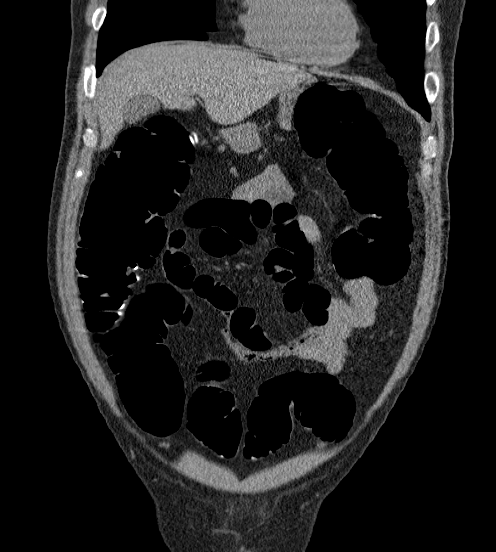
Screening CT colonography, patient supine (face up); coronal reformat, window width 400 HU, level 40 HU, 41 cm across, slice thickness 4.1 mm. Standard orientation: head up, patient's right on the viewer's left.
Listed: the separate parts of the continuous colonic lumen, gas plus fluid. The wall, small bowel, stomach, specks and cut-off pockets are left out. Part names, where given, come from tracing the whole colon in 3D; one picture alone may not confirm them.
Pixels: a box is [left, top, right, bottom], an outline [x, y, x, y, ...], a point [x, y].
The open lumen of the colon shows in 7 places.
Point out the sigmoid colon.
On the patient's right, outline [154, 288, 164, 288, 182, 300, 176, 321, 160, 317, 165, 332, 163, 335, 157, 331, 161, 341, 153, 342, 168, 351, 182, 382, 178, 426, 164, 434, 141, 426, 127, 409, 117, 380, 121, 371, 114, 371, 109, 363, 117, 353, 104, 347, 110, 334, 127, 325, 138, 300, 149, 297], 5.0 cm wide, filled with gas; on the patient's right, [188, 388, 240, 455], 2.7 cm wide, no fluid; on the patient's left, outline [294, 373, 326, 374, 336, 379, 336, 386, 348, 392, 353, 400, 349, 425, 342, 435, 323, 438, 313, 425, 304, 425, 303, 407, 298, 407, 297, 416, 296, 400, 290, 397, 286, 406, 290, 428, 285, 442, 265, 453, 249, 453, 247, 435, 255, 441, 259, 439, 249, 426, 248, 413, 253, 402, 261, 397, 264, 384], 3.8 cm wide, gas only.
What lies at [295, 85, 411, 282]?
Transverse colon near the left colic (splenic) flexure, 4.5 cm wide, no fluid.
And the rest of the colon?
Ascending colon near the cecum, on the patient's right, outline [157, 118, 176, 124, 191, 146, 190, 161, 175, 159, 187, 165, 188, 174, 181, 190, 173, 186, 169, 192, 176, 196, 173, 207, 164, 213, 145, 209, 142, 224, 160, 219, 164, 241, 156, 254, 147, 254, 151, 264, 135, 260, 124, 267, 123, 275, 134, 278, 124, 286, 124, 296, 109, 290, 83, 293, 80, 280, 92, 277, 78, 268, 78, 250, 95, 249, 80, 244, 98, 170, 107, 167, 111, 154, 122, 158, 123, 150, 115, 147, 125, 131, 159, 136, 148, 127], 4.9 cm wide, gas, with bright residue at its wall.
Cecum, on the patient's right, [84, 298, 120, 309], 0.9 cm wide, gas-filled, no fluid.
Cecum, on the patient's right, [87, 312, 115, 330], 1.3 cm wide, no fluid.